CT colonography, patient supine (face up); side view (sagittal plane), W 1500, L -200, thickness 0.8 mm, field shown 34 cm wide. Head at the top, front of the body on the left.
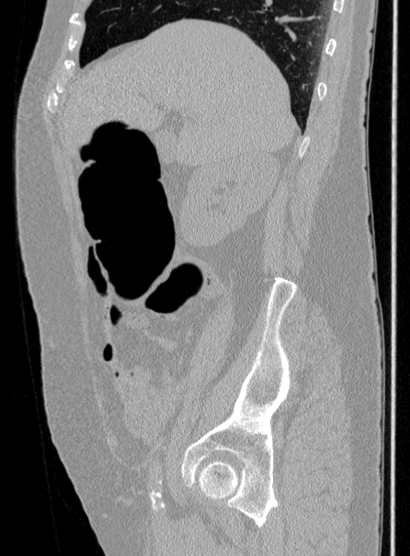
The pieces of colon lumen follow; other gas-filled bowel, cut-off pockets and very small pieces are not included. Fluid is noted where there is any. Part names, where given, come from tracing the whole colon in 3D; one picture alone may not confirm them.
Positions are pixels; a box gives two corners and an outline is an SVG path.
The plane lies 8 cm right of the midline. Colon lumen: 2 pieces.
1. Right colic (hepatic) flexure running into the ascending colon: x1=79 y1=122 x2=174 y2=298; 6.8 cm wide.
2. Cecum: outline M183 264H191L198 269L201 283L197 291L172 311L162 312L148 307L146 305L147 298L169 278L172 270Z; 2.5 cm wide.